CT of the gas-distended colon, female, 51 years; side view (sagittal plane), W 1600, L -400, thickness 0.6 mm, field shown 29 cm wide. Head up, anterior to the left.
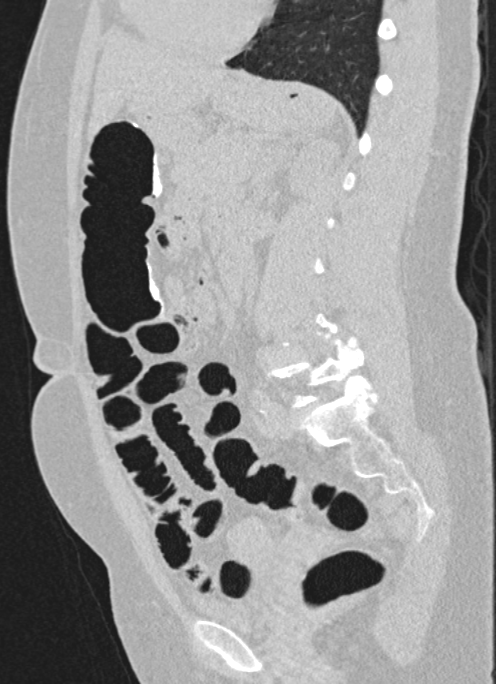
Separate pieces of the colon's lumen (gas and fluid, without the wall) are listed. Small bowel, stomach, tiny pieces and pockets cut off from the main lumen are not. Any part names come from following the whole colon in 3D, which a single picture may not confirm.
Positions are pixels; a box gives two corners and an outline is an SVG path.
Position: supine, as the fluid layers on the back side.
The plane lies 3 cm left of the midline. 4 separate pieces of colon lumen.
| Part | Place | Width | Content |
| --- | --- | --- | --- |
| transverse colon near the hepatic flexure | x1=81 y1=122 x2=160 y2=331 | 4.0 cm | about 5% fluid, tagged (690 HU), up to 6 mm deep, fluid at x1=151 y1=154 x2=160 y2=196 and x1=148 y1=274 x2=159 y2=299 |
| sigmoid colon | outline M227 440L247 442L256 456L245 472L246 478L256 475L261 467L273 464L283 468V477L288 481L294 476L288 500L291 506L272 508L267 501L252 503L236 493L235 487L230 486L222 477L214 456L216 445Z | 2.1 cm | gas only |
| rectum | x1=303 y1=552 x2=383 y2=604 | 2.4 cm | gas-filled, no fluid |
| rectosigmoid region | outline M320 485L333 487V500L341 493L355 497L366 513V518L362 525L348 530L342 529L331 522L328 516L331 505L328 503L321 508L313 499L314 491Z | 1.9 cm | gas only |